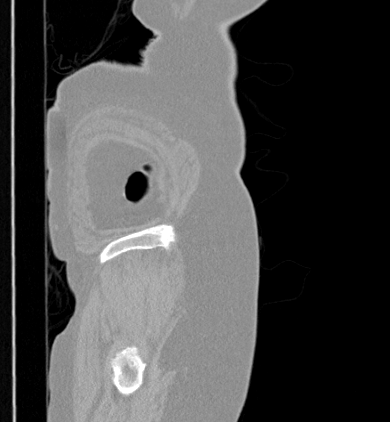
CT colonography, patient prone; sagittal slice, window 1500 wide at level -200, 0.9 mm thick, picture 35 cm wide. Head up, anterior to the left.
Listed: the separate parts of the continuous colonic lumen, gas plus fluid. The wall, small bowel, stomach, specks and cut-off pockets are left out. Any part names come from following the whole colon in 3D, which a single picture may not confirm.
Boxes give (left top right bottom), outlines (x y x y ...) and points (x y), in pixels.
The plane lies 14 cm left of the midline. One piece of colon lumen.
1. Descending colon: (126 172 146 200); 1.8 cm wide; gas-filled, no fluid.